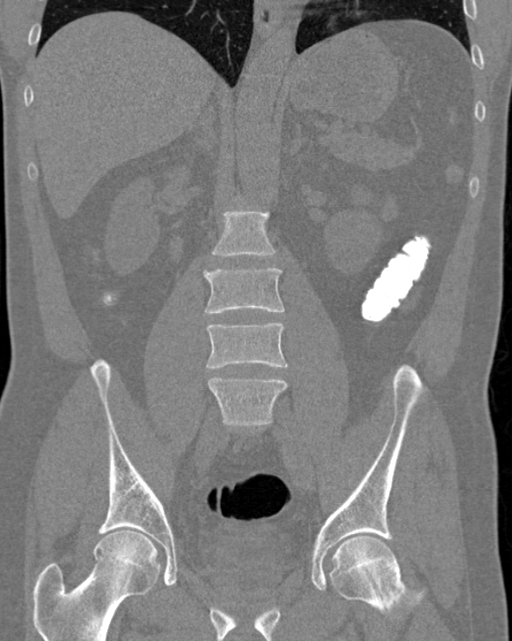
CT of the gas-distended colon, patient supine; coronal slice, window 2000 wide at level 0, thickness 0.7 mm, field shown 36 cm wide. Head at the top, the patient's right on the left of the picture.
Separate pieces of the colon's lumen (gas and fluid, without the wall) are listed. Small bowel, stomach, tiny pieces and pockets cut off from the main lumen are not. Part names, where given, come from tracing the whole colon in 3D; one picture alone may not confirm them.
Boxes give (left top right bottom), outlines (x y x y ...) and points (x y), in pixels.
The open lumen of the colon shows in 3 places.
| Part | Side | Place | Width | Content |
| --- | --- | --- | --- | --- |
| sigmoid colon | on the patient's right | (209 489 215 509) | 0.5 cm | no fluid |
| sigmoid colon | near the midline | (221 474 288 519) | 2.8 cm | gas only |
| descending colon | on the patient's left | outline (416 236 423 236 429 244 418 279 411 283 404 298 396 299 398 306 388 305 390 311 385 317 375 322 364 318 362 305 368 291 391 259 398 253 403 253 403 246 413 241) | 2.2 cm | filled with fluid, tagged bright, near 1200 HU |